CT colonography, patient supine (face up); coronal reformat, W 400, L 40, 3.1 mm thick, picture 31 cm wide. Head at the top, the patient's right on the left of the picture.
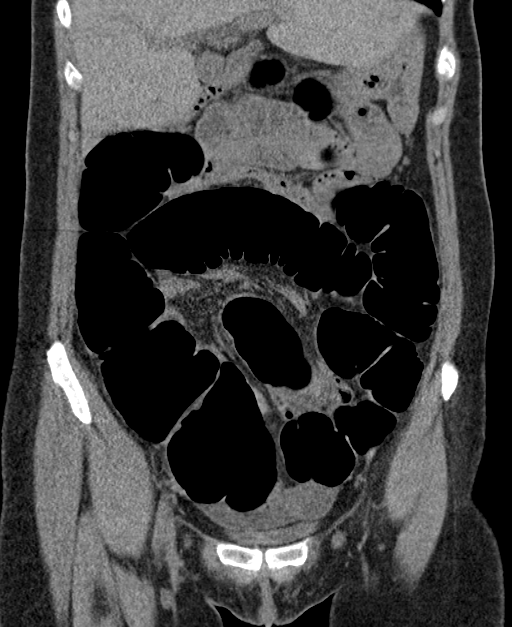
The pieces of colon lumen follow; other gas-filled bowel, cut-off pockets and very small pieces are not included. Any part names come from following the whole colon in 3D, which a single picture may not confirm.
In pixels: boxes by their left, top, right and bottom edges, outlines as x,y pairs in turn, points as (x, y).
The open lumen of the colon shows in 11 places.
1. Loop of colon, on the patient's right: outline (86,233,121,237,128,253,124,260,135,263,144,278,150,280,146,287,161,295,161,311,133,338,149,334,162,323,174,322,193,342,188,356,191,360,200,352,208,352,217,362,208,384,185,405,160,438,150,437,130,424,107,385,104,356,121,345,107,343,93,350,81,329,77,287,81,241); 5.2 cm wide; gas-filled, no fluid.
2. Loop of colon, on the patient's right: (l=81, t=133, r=201, b=230); 4.3 cm wide; gas only.
3. Loop of colon, across the midline: outline (223,189,261,190,313,216,317,232,323,224,333,227,345,240,338,260,353,246,352,260,362,254,369,263,368,278,353,292,327,288,324,284,313,288,296,281,299,269,287,273,288,262,280,264,281,253,273,262,269,251,265,261,252,261,244,249,233,257,231,248,226,247,226,256,217,254,218,264,210,266,202,260,204,269,200,271,149,265,136,254,129,237,154,212,176,199); 4.1 cm wide; gas only.
4. Loop of colon, near the midline: outline (225,364,234,366,249,388,271,446,272,481,265,496,247,509,227,500,229,490,213,501,190,496,177,479,169,455,172,439,183,428,183,422,204,406,222,377); 5.3 cm wide; no fluid.
5. Loop of colon, near the midline: (l=224, t=299, r=305, b=382); 3.3 cm wide; no fluid.
6. Loop of colon, on the patient's left: (l=282, t=413, r=353, b=484); 2.9 cm wide; no fluid.
7. Loop of colon, on the patient's left: (l=298, t=85, r=323, b=106); 1.1 cm wide; gas-filled, no fluid.
8. Loop of colon, on the patient's left: outline (330,309,367,315,394,338,364,368,361,369,361,364,356,361,350,366,351,372,340,373,329,363,318,341,321,318); 3.1 cm wide; gas-filled, no fluid.
9. Loop of colon, on the patient's left: outline (378,184,399,186,400,196,413,193,423,207,438,292,436,300,418,302,435,309,433,320,424,326,427,333,423,338,402,333,369,312,364,303,370,284,381,291,386,288,380,281,384,282,386,276,376,273,374,257,388,250,373,249,372,245,390,230,392,223,384,222,369,240,357,240,349,234,347,222,338,218,346,193,360,188,370,190); 3.2 cm wide; gas only.
10. Loop of colon, on the patient's left: outline (361,404,369,404,382,409,389,413,393,421,378,441,370,444,368,442,363,449,357,449,347,431,341,430,339,427,338,413,346,409,358,408); 2.3 cm wide; gas-filled, no fluid.
11. Loop of colon, on the patient's left: outline (399,340,411,345,414,357,421,368,406,406,402,410,394,410,375,397,375,387,364,386,362,378,393,350); 2.7 cm wide; filled with gas.